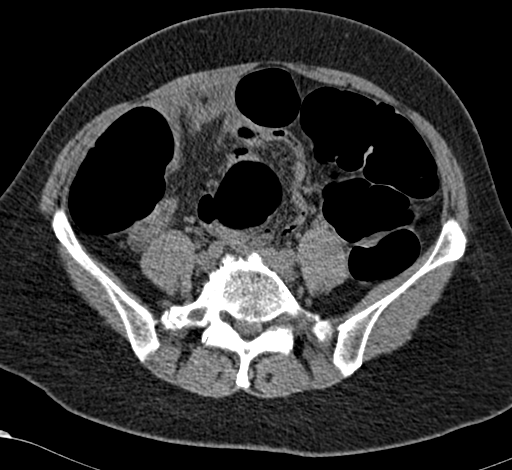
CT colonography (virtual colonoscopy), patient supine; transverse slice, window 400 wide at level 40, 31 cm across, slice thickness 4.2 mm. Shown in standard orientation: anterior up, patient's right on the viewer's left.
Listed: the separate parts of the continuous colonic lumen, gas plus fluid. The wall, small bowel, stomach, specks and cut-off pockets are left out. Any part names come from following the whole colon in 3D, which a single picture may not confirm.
Positions are pixels; a box gives two corners and an outline is an SVG path.
The slice lies about 2 cm below the iliac crests. The open lumen of the colon shows in 6 places.
1. Colonic loop, on the patient's right: x1=70 y1=108 x2=171 y2=231; 4.6 cm wide; gas-filled, no fluid.
2. Colonic loop, near the midline: x1=217 y1=164 x2=278 y2=225; 3.4 cm wide; filled with gas.
3. Colonic loop, near the midline: x1=237 y1=70 x2=297 y2=125; 3.2 cm wide; filled with gas.
4. Colonic loop, on the patient's left: outline M320 89L357 95L372 102L375 111L385 105L393 115L404 119L434 164V170L420 172L412 182L435 179L434 190L415 196L392 183L367 177L368 158L375 151L372 142L362 151L361 164L354 169L338 163L340 153L332 154L331 160L320 153L316 140L304 128L301 115L304 101Z; 3.7 cm wide; filled with gas.
5. Colonic loop, on the patient's left: x1=324 y1=180 x2=410 y2=240; 3.0 cm wide; filled with gas.
6. Colonic loop, on the patient's left: x1=350 y1=231 x2=418 y2=278; 2.1 cm wide; filled with gas.
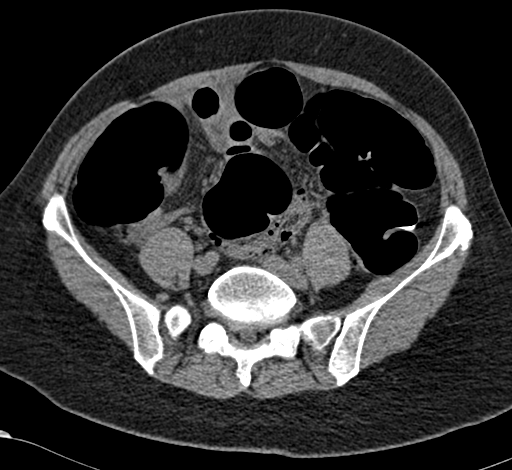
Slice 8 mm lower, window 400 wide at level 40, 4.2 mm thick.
Colon lumen: 8 pieces.
1. Colonic loop, on the patient's right: outline M153 105L175 111L185 132L180 158L153 170L161 190L159 202L142 217L123 221L117 218L108 223L87 218L79 210L75 194L80 189L79 175L88 155L111 125L132 110L139 111L149 132L164 143L147 111Z; 4.6 cm wide; gas only.
2. Colonic loop, near the midline: x1=205 y1=155 x2=289 y2=236; 3.5 cm wide; gas only.
3. Colonic loop, near the midline: x1=237 y1=69 x2=301 y2=126; 3.3 cm wide; no fluid.
4. Colonic loop, on the patient's left: x1=291 y1=119 x2=317 y2=150; 1.4 cm wide; gas-filled, no fluid.
5. Colonic loop, on the patient's left: x1=308 y1=97 x2=320 y2=114; 0.5 cm wide; no fluid.
6. Colonic loop, on the patient's left: outline M322 145L326 147L333 158L349 164L364 163V167L372 176V181L369 184L345 189H332L326 186L321 173L330 161L326 160L315 164L311 160V154Z; 1.8 cm wide; gas only.
7. Colonic loop, on the patient's left: outline M333 91L373 101L407 122L431 157V180L420 187L404 186L382 176L370 163L372 149H367L364 156L339 150L320 121L327 95Z; 3.4 cm wide; filled with gas.
8. Colonic loop, on the patient's left: x1=331 y1=192 x2=415 y2=272; 3.0 cm wide; gas-filled; some tagged residue lies along the wall.
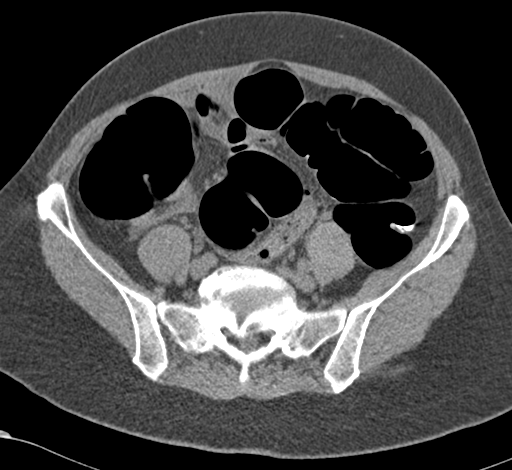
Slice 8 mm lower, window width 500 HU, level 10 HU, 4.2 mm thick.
8 separate pieces of colon lumen.
1. Colonic loop, on the patient's right: x1=81 y1=98 x2=191 y2=217; 4.0 cm wide; gas-filled, no fluid.
2. Colonic loop, near the midline: outline M227 179L266 219L262 228L252 224L248 231L251 235L248 241L234 246L216 241L207 232L201 219V205L205 195Z; 3.1 cm wide; no fluid.
3. Colonic loop, near the midline: outline M247 152L265 155L294 175L300 187V195L291 209L280 215L270 214L257 196L232 175L229 169L230 160Z; 2.6 cm wide; no fluid.
4. Colonic loop, near the midline: x1=236 y1=71 x2=301 y2=128; 3.2 cm wide; no fluid.
5. Colonic loop, on the patient's left: outline M314 104L322 108L324 126L340 145L365 156L393 176L397 187L401 182L404 184L405 193L347 200L331 194L319 179L320 169L310 165L311 154H301L287 139L294 116L304 106Z; 3.0 cm wide; no fluid.
6. Colonic loop, on the patient's left: x1=328 y1=96 x2=352 y2=125; 1.2 cm wide; no fluid.
7. Colonic loop, on the patient's left: x1=335 y1=204 x2=413 y2=266; 2.4 cm wide; gas, with bright residue at its wall.
8. Colonic loop, on the patient's left: outline M362 100H372L387 107L394 115L402 117L409 130L420 137L424 147L416 156L428 153L431 161V168L424 176L409 179L344 136L343 125Z; 2.8 cm wide; gas only.